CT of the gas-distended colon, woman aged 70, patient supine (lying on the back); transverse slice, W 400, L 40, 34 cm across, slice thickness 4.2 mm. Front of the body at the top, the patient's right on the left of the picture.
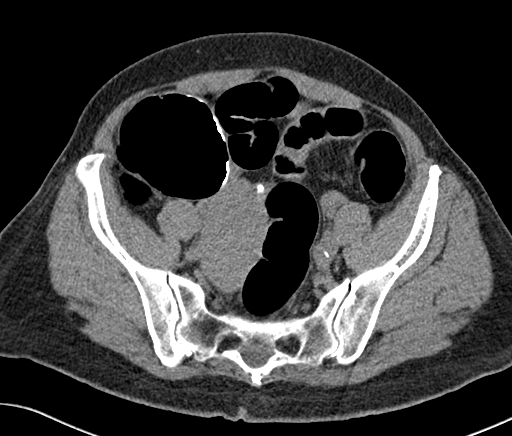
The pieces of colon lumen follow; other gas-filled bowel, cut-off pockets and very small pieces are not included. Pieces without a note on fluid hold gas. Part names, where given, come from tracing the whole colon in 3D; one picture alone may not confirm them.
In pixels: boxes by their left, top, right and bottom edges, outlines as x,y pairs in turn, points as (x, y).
Level: about 6 cm below the iliac crests. The open lumen of the colon shows in 7 places.
| Part | Side | Place | Width | Content |
| --- | --- | --- | --- | --- |
| cecum | on the patient's right | (l=122, t=95, r=226, b=197) | 5.7 cm | gas-filled; some tagged residue lies along the wall |
| cecum-ascending junction | on the patient's right | (l=126, t=179, r=144, b=192) | 0.6 cm | gas |
| sigmoid colon near the rectum | near the midline | outline (283,184,300,186,310,195,316,223,307,248,306,266,296,286,280,303,257,309,245,300,245,284,261,261,271,262,264,254,269,231,286,219,270,212,268,200) | 2.9 cm | gas |
| sigmoid colon | on the patient's left | (l=286, t=129, r=305, b=146) | 0.9 cm | gas |
| sigmoid colon | on the patient's left | (l=302, t=114, r=321, b=136) | 1.1 cm | gas |
| sigmoid colon | on the patient's left | (l=327, t=109, r=360, b=134) | 1.6 cm | gas |
| sigmoid colon near the descending colon | on the patient's left | (l=360, t=133, r=403, b=199) | 2.3 cm | gas |